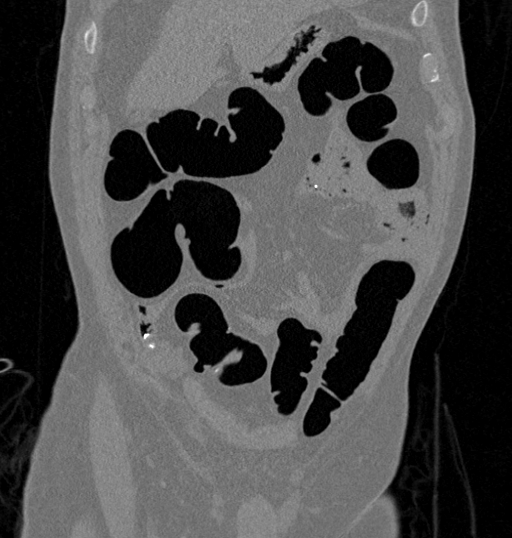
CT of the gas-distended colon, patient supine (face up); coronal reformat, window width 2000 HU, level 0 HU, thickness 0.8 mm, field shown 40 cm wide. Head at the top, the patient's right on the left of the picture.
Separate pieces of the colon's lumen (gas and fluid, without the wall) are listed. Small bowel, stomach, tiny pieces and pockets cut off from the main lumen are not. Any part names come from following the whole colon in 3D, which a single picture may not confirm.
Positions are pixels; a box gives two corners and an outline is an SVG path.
Colon lumen: 10 pieces.
1. Transverse colon running into the right colic (hepatic) flexure, on the patient's right: outline M125 130L140 135L148 152L166 176L155 182L149 180L142 192L131 199L117 200L112 198L105 188V173L108 163L114 159L110 155L111 144L118 133Z; 3.3 cm wide; gas only.
2. Ascending colon running into the cecum, on the patient's right: x1=111 y1=180 x2=240 y2=297; 5.2 cm wide; gas only.
3. Transverse colon, on the patient's right: outline M242 87L259 93L282 118L281 139L268 151L271 155L265 164L252 172L227 176L192 175L181 164L174 171L166 170L148 139V126L158 124L174 111H189L199 117L196 130L204 119H210L217 124L214 136L224 126L228 140L234 142L237 135L229 115L237 114L241 108H229V96Z; 3.7 cm wide; gas only.
4. Sigmoid colon, on the patient's right: outline M189 294L211 298L220 309L227 327L225 333L260 349L266 365L259 377L237 384L221 381L224 369L238 363L243 356V349L237 346L216 363L203 364L202 371L194 369L199 360L190 344L201 332V324L192 322L182 330L175 317L177 304Z; 2.6 cm wide; filled with gas.
5. Sigmoid colon, near the midline: outline M286 319H295L305 329L317 332L321 338L320 341L312 338L309 342L310 346L317 348L316 357L309 362L311 367L307 372L301 370L298 374L305 378L306 384L294 409L289 413L279 411V405L274 398L281 391L272 390L271 383L272 367L281 344L278 329Z; 2.6 cm wide; gas-filled, no fluid.
6. Left colic (splenic) flexure running into the transverse colon, on the patient's left: outline M346 37H354L362 45L370 43L384 53L392 68L391 78L381 90L367 91L361 81L362 66L358 65L354 70L358 92L341 99L326 90L324 94L330 105L322 114L314 115L306 110L301 99L299 78L314 58L326 62L322 52L329 43Z; 2.7 cm wide; gas only.
7. Sigmoid colon, on the patient's left: outline M318 388L325 391L335 399L339 403V406L329 411V422L327 425L319 432L309 436L306 435L304 431V419L315 398Z; 1.9 cm wide; no fluid.
8. Sigmoid colon near the descending colon, on the patient's left: outline M383 260L407 263L413 281L404 296L395 299L390 325L363 379L351 394L340 399L325 385L328 383L322 376L327 363L339 352L338 339L345 334V327L357 310L356 297L363 277Z; 3.1 cm wide; gas only.
9. Descending colon, on the patient's left: x1=347 y1=94 x2=395 y2=140; 2.8 cm wide; gas only.
10. Descending colon, on the patient's left: x1=367 y1=139 x2=418 y2=188; 3.6 cm wide; gas only.